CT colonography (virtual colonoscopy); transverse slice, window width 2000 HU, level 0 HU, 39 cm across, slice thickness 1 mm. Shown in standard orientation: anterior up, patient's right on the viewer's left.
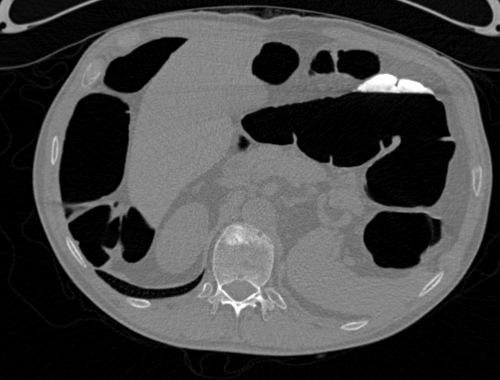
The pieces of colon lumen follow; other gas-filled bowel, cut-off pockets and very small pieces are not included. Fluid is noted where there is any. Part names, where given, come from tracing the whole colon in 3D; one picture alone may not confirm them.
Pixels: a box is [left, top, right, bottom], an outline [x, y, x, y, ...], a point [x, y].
Patient prone: fluid settles along the anterior wall.
Level: about 13 cm above the top of the iliac crests. Colon lumen: 5 pieces.
1. Loop of colon, on the patient's right: [60, 94, 129, 202]; 4.9 cm wide.
2. Loop of colon, on the patient's right: outline [98, 206, 108, 206, 108, 224, 118, 217, 119, 231, 123, 216, 127, 217, 130, 208, 139, 213, 153, 230, 151, 242, 142, 257, 136, 261, 126, 260, 120, 236, 112, 247, 100, 246, 108, 256, 102, 264, 94, 265, 86, 257, 69, 223]; 2.6 cm wide.
3. Loop of colon, on the patient's right: outline [162, 38, 186, 39, 168, 55, 157, 71, 139, 89, 119, 91, 105, 83, 106, 71, 112, 61, 128, 55, 144, 44]; 2.8 cm wide.
4. Loop of colon, on the patient's left: outline [382, 73, 421, 83, 443, 106, 449, 135, 438, 139, 453, 142, 454, 148, 447, 162, 443, 188, 430, 205, 387, 205, 368, 193, 368, 169, 395, 150, 401, 143, 399, 134, 392, 135, 387, 146, 380, 139, 379, 150, 364, 162, 340, 166, 333, 163, 331, 154, 328, 161, 307, 155, 293, 131, 291, 143, 279, 144, 258, 141, 243, 127, 242, 120, 249, 114, 268, 107, 355, 93, 364, 81]; 5.0 cm wide; fluid fills about 5%, tagged (1040 HU), up to 17 mm deep, fluid at [357, 73, 431, 94].
5. Loop of colon, on the patient's left: [364, 212, 439, 267]; 4.2 cm wide.